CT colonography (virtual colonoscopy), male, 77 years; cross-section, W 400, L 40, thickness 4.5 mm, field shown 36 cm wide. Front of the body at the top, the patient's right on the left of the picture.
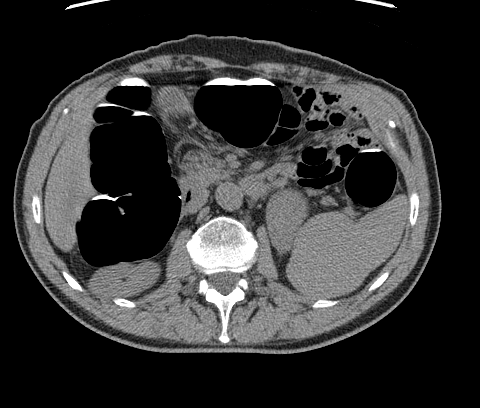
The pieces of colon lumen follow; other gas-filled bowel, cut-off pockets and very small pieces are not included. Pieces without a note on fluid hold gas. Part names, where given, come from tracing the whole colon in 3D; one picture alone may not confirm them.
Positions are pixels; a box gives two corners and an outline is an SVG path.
The fluid lies against the front wall of the bowel, so the patient is prone (face down).
Height: about 7 cm above the top of the iliac crests. The open lumen of the colon shows in 5 places.
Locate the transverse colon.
Stretch from the transverse colon to the ascending colon, on the patient's right, x1=79 y1=116 x2=179 y2=264, 4.7 cm wide, a little fluid, tagged bright, near 890 HU, up to 4 mm deep, fluid at x1=94 y1=196 x2=108 y2=200; on the patient's right, x1=96 y1=107 x2=129 y2=120, 1.0 cm wide, gas-filled; some tagged residue lies along the wall; on the patient's right, x1=110 y1=80 x2=147 y2=106, 1.9 cm wide, fluid fills about 20%, tagged (710 HU), up to 7 mm deep, fluid at x1=120 y1=80 x2=144 y2=88; near the midline, x1=196 y1=79 x2=280 y2=146, 4.3 cm wide, about 10% fluid, contrast-tagged, about 1050 HU, up to 7 mm deep, fluid at x1=207 y1=79 x2=273 y2=87.
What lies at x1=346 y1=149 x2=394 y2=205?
Descending colon, 3.5 cm wide.